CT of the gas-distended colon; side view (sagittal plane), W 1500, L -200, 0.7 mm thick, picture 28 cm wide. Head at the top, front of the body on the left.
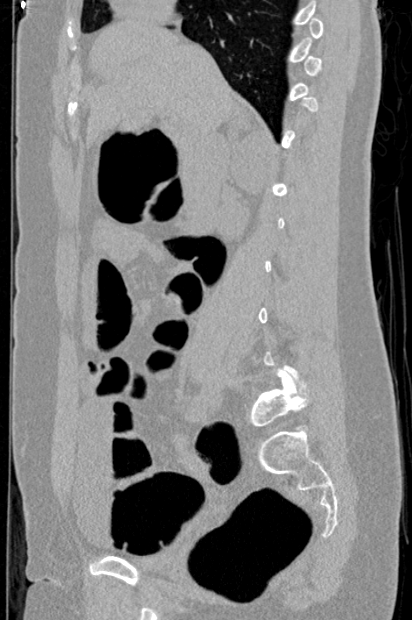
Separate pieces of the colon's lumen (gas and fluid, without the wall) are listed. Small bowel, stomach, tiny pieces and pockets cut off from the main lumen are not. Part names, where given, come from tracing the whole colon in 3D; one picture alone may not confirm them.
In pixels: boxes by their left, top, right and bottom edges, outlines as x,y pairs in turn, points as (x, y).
Patient prone (lying on the front): fluid settles along the anterior wall.
The plane lies 3 cm right of the midline. The open lumen of the colon shows in 9 places.
1. Colonic loop: (l=80, t=259, r=130, b=349); 3.0 cm wide; fluid fills about 30%, not tagged, about 30 HU, fluid at (l=80, t=259, r=105, b=341).
2. Colonic loop: outline (160,472,174,472,196,480,204,497,169,542,160,539,155,552,141,555,129,552,127,541,121,548,116,547,111,533,104,536,88,531,87,519,94,501,113,503,115,492); 4.2 cm wide; fluid fills about 15%, not tagged, about 30 HU, up to 18 mm deep, fluid at (l=87, t=500, r=112, b=536).
3. Colonic loop: (l=89, t=129, r=176, b=222); 4.3 cm wide; almost all gas.
4. Colonic loop: (l=90, t=434, r=150, b=477); 2.4 cm wide; fluid fills about 35%, not tagged, about 40 HU, up to 16 mm deep, fluid at (l=90, t=434, r=113, b=472).
5. Colonic loop: (l=101, t=402, r=131, b=431); 1.7 cm wide; fluid fills about 35%, not tagged, about 40 HU, up to 10 mm deep, fluid at (l=101, t=408, r=114, b=431).
6. Colonic loop: (l=132, t=377, r=145, b=397); 0.7 cm wide; gas-filled, no fluid.
7. Colonic loop: outline (177,178,181,191,181,204,171,217,165,220,158,220,151,212,151,208,157,203,160,193,173,180); 1.6 cm wide; gas-filled, no fluid.
8. Colonic loop: outline (264,489,300,508,310,520,311,532,300,552,267,580,259,595,248,602,238,602,199,584,188,561,199,540,222,526,250,494); 5.2 cm wide; no fluid.
9. Colonic loop: (l=196, t=422, r=240, b=484); 2.4 cm wide; gas only.